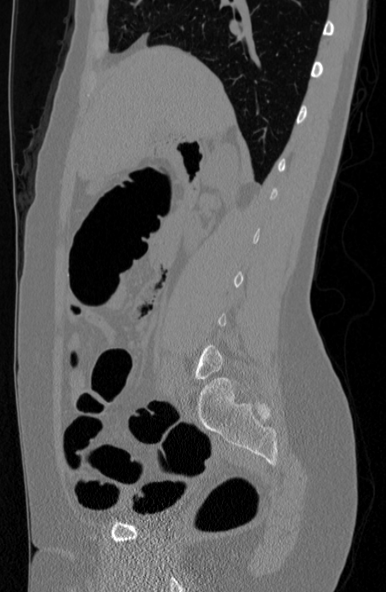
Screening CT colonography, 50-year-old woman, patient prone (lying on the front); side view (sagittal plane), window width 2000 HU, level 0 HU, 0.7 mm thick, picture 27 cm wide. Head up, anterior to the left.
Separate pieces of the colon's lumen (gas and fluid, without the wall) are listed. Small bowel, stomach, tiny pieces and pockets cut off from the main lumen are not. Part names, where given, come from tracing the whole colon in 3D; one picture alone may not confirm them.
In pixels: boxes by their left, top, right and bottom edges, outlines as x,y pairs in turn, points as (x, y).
The plane lies 4 cm right of the midline. Colon lumen: 5 pieces.
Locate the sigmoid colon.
(l=160, t=423, r=210, b=475), 2.9 cm wide, filled with gas.
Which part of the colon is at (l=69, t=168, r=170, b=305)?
Transverse colon running into the hepatic flexure, 4.3 cm wide, gas-filled, no fluid.
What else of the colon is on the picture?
Colon, (l=77, t=394, r=102, b=412), 1.1 cm wide, gas only.
Colon, (l=92, t=349, r=131, b=401), 2.3 cm wide, filled with gas.
Rectum, (l=196, t=479, r=257, b=530), 3.0 cm wide, no fluid.